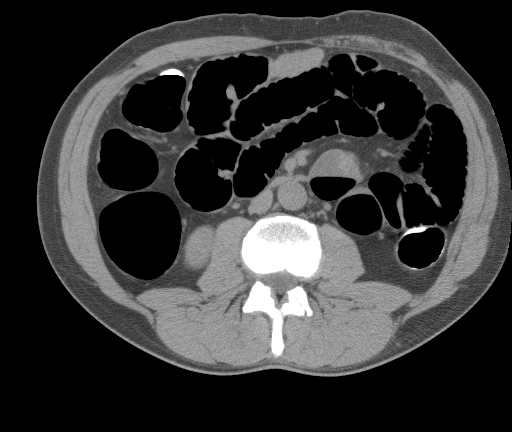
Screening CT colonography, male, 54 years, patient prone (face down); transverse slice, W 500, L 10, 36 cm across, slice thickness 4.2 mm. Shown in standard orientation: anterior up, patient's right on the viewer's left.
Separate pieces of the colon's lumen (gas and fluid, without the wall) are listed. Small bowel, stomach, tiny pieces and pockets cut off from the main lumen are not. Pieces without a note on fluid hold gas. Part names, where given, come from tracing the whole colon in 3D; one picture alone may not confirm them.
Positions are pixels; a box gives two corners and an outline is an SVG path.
The slice lies about 6 cm above the top of the iliac crests. 4 separate pieces of colon lumen.
1. Transverse colon, on the patient's right: x1=99 y1=131 x2=156 y2=188; 3.4 cm wide.
2. Ascending colon, on the patient's right: x1=100 y1=193 x2=179 y2=277; 5.3 cm wide.
3. Transverse colon, on the patient's right: x1=124 y1=70 x2=184 y2=130; 2.5 cm wide; 5% of it is fluid, tagged bright, near 770 HU, up to 6 mm deep, fluid at x1=161 y1=70 x2=182 y2=77.
4. Descending colon, on the patient's left: x1=400 y1=227 x2=442 y2=266; 2.5 cm wide; fluid fills about 10%, tagged bright, near 500 HU, up to 7 mm deep, fluid at x1=407 y1=227 x2=426 y2=236.
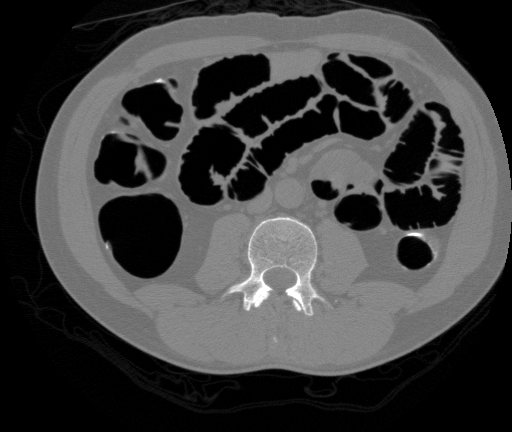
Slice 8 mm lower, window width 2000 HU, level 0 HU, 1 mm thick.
Colon lumen: 5 pieces.
1. Transverse colon, on the patient's right: x1=95 y1=135 x2=145 y2=186; 2.5 cm wide.
2. Ascending colon, on the patient's right: x1=99 y1=194 x2=181 y2=277; 5.0 cm wide.
3. Transverse colon, on the patient's right: outline M153 84H161L169 97L181 108L179 121L166 120L163 123L165 127L177 129L169 139L157 137L138 114L129 112L122 103L125 94L129 91Z; 2.5 cm wide.
4. Transverse colon, on the patient's right: outline M142 146L155 150L164 157V166L158 175L154 176Z; 1.2 cm wide.
5. Descending colon, on the patient's left: x1=398 y1=231 x2=431 y2=268; 2.1 cm wide; about 15% fluid, contrast-tagged, about 530 HU, fluid at x1=406 y1=231 x2=427 y2=243.
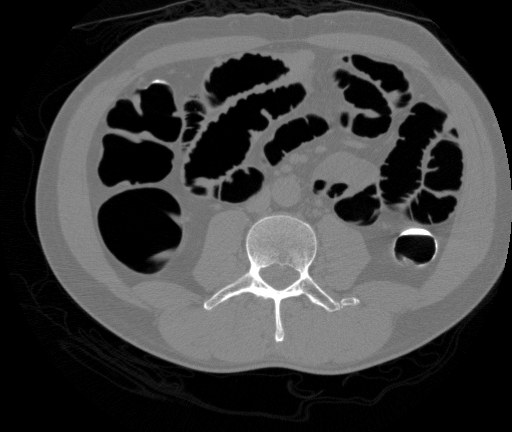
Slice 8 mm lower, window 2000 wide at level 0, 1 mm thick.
4 separate pieces of colon lumen.
1. Transverse colon, on the patient's right: x1=98 y1=134 x2=172 y2=185; 2.8 cm wide.
2. Ascending colon, on the patient's right: x1=98 y1=188 x2=181 y2=272; 4.7 cm wide.
3. Transverse colon, on the patient's right: outline M153 84L165 86L171 94L175 108L171 116L180 119L179 132L174 140L161 139L146 129L136 132L108 124V114L120 100L130 102L136 113L142 116L139 91L146 90Z; 2.2 cm wide; gas, with bright residue at its wall.
4. Descending colon, on the patient's left: x1=396 y1=228 x2=434 y2=262; 2.2 cm wide; 25% of it is fluid, tagged (1760 HU), up to 7 mm deep, fluid at x1=401 y1=228 x2=431 y2=237.